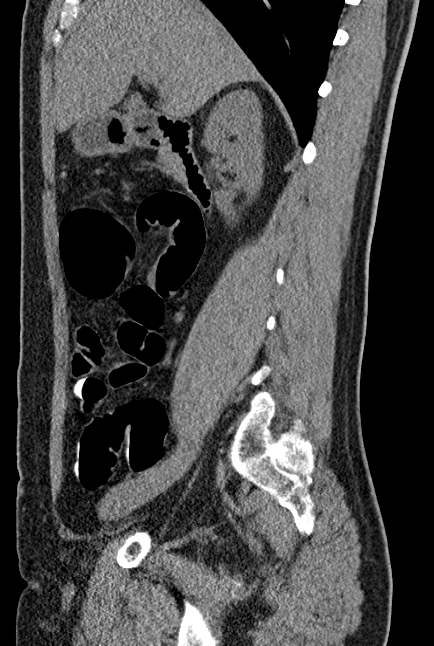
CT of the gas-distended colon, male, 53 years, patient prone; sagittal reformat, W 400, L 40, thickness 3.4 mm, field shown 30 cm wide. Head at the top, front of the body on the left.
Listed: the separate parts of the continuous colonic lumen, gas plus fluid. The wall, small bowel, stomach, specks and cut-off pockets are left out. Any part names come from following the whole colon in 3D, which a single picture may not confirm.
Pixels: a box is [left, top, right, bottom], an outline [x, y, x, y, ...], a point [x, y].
The plane lies 5 cm right of the midline. Colon lumen: 2 pieces.
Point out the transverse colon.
[60, 211, 123, 295], 3.9 cm wide, filled with gas.
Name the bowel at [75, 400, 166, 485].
Sigmoid colon, 2.3 cm wide, under 5% fluid, tagged bright, near 200 HU, up to 4 mm deep, fluid at [75, 452, 80, 474].